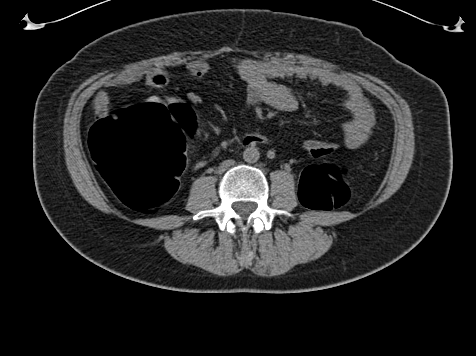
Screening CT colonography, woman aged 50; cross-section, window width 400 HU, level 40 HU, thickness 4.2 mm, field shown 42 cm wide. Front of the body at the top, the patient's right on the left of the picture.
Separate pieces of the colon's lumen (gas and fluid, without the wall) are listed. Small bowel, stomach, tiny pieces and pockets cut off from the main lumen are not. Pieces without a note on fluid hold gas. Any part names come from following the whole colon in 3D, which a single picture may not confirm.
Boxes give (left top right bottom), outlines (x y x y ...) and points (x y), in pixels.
The fluid lies against the front wall of the bowel, so the patient is prone.
Level: about 2 cm above the top of the iliac crests. Colon lumen: 3 pieces.
1. Stretch from the ascending colon to the cecum, on the patient's right: (89 97 193 208); 6.9 cm wide; a little fluid, untagged (50 HU), fluid at (139 97 181 109).
2. Descending colon, on the patient's left: (299 166 333 208); 2.6 cm wide.
3. Descending colon, on the patient's left: (336 189 348 206); 0.7 cm wide.